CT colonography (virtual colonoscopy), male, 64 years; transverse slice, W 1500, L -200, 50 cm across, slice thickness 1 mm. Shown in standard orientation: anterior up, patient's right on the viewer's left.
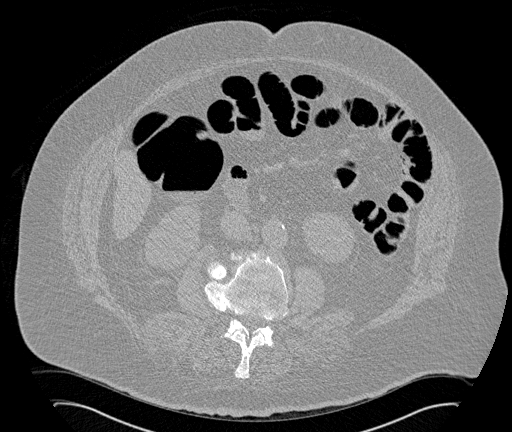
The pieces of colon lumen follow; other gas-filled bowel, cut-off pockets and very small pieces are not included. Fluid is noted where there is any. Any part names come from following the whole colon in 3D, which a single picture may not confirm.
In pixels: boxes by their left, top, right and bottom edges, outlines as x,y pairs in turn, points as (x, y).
Patient supine (lying on the back): fluid settles along the posterior wall.
Height: about 5 cm above the top of the iliac crests. 3 separate pieces of colon lumen.
1. Colon, on the patient's right: outline (151,113,165,115,166,118,157,128,137,145,133,140,134,128,143,117); 1.8 cm wide.
2. Colon, on the patient's right: (l=137, t=116, r=222, b=203); 5.3 cm wide; about 10% fluid, not tagged, about 10 HU, up to 15 mm deep, fluid at (l=164, t=189, r=209, b=203).
3. Colon, on the patient's left: outline (342,168,350,170,355,174,352,180,344,187,337,175,337,170); 1.3 cm wide.